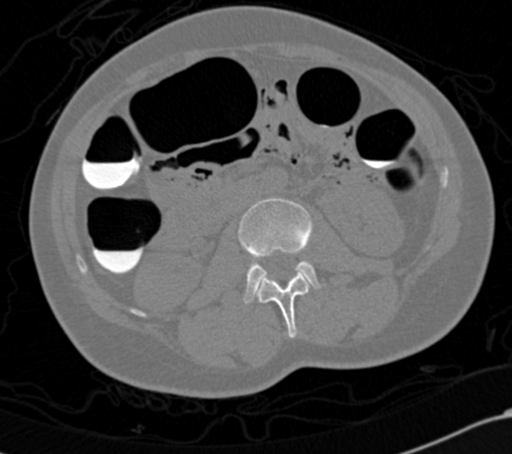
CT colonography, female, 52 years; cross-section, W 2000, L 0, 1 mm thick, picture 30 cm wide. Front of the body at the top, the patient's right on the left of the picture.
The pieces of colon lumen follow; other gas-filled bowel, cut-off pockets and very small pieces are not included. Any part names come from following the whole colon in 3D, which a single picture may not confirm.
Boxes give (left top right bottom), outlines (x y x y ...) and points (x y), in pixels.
Position: supine, as the fluid layers on the back side.
The slice lies about 6 cm above the top of the iliac crests. The open lumen of the colon shows in 6 places.
1. Loop of colon, on the patient's right: (84 117 139 188); 2.9 cm wide; about 45% fluid, tagged bright, near 980 HU, up to 19 mm deep, fluid at (84 157 137 188).
2. Loop of colon, on the patient's right: (88 198 159 272); 3.2 cm wide; about 20% fluid, contrast-tagged, about 930 HU, up to 16 mm deep, fluid at (94 246 141 272).
3. Loop of colon, on the patient's right: (130 58 256 152); 4.6 cm wide; gas-filled, no fluid.
4. Loop of colon, on the patient's left: (297 68 359 125); 3.2 cm wide; gas-filled, no fluid.
5. Loop of colon, on the patient's left: (356 110 413 167); 2.8 cm wide; 10% of it is fluid, tagged (990 HU), up to 6 mm deep, fluid at (362 157 392 167).
6. Loop of colon, on the patient's left: (387 170 409 188); 1.0 cm wide; no fluid.